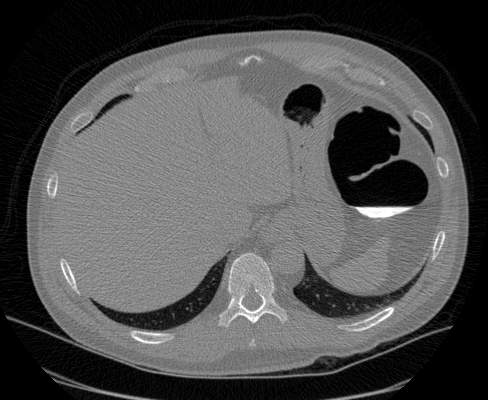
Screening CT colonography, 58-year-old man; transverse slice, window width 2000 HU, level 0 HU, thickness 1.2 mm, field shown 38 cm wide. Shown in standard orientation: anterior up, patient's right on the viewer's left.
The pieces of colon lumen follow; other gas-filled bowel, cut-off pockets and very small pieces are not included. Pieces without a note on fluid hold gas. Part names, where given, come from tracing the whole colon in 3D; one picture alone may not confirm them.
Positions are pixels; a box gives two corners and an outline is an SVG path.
Patient supine (face up): fluid settles along the posterior wall.
The slice lies about 20 cm above the iliac crests. Colon lumen: one piece.
1. Left colic (splenic) flexure running into the transverse colon, on the patient's left: outline M363 107L388 114L396 121L399 130L388 125L387 129L398 137V150L385 161L348 175L347 179L360 181L400 160L414 164L426 178L427 190L419 202L386 217H370L347 203L330 166L328 148L337 123L352 112H363Z; 4.2 cm wide; fluid fills about 10%, tagged (1050 HU), up to 11 mm deep, fluid at x1=353 y1=204 x2=413 y2=217.